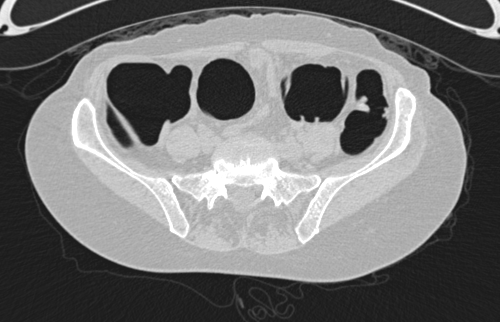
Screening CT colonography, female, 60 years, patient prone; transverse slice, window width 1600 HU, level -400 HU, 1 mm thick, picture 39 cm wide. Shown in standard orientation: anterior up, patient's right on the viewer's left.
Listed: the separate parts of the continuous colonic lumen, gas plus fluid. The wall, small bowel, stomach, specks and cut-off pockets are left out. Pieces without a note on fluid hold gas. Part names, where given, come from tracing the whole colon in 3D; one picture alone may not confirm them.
Pixels: a box is [left, top, right, bottom], an outline [x, y, x, y, ...], a point [x, y].
Height: about 4 cm below the top of the iliac crests. Colon lumen: 5 pieces.
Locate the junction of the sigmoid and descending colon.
On the patient's left, outline [364, 70, 373, 70, 380, 77, 381, 94, 386, 103, 381, 114, 385, 125, 364, 149, 357, 153, 349, 153, 341, 145, 341, 134, 346, 127, 345, 121, 353, 111, 366, 113, 370, 111, 366, 103, 367, 96, 364, 94, 358, 98, 356, 96, 357, 76], 2.5 cm wide.
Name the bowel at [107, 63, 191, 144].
Cecum, 4.6 cm wide.
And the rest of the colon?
Cecum, on the patient's right, outline [109, 107, 115, 119, 129, 139, 129, 144, 124, 145, 116, 137, 109, 125, 107, 121], 0.8 cm wide.
Transverse colon, near the midline, [197, 59, 254, 119], 4.3 cm wide.
Transverse colon, on the patient's left, [285, 64, 347, 121], 3.9 cm wide.